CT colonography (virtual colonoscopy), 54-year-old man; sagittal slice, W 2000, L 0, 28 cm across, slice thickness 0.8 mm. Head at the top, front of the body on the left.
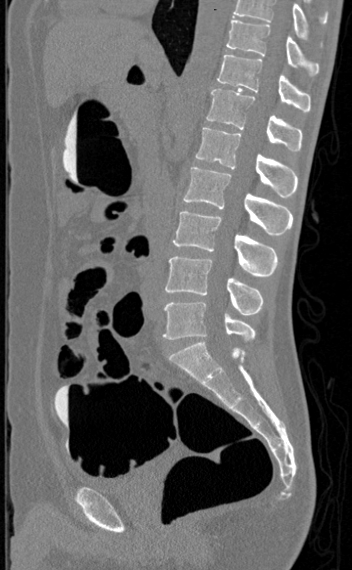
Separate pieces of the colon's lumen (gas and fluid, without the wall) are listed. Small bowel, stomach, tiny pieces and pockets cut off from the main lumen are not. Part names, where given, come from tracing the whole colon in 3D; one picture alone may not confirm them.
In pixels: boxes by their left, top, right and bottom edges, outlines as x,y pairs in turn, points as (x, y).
Patient prone: fluid settles along the front wall.
The plane lies in the midline. 5 separate pieces of colon lumen.
1. Loop of colon: (l=55, t=376, r=175, b=477); 6.0 cm wide; 5% of it is fluid, tagged bright, near 740 HU, up to 12 mm deep, fluid at (l=55, t=385, r=70, b=426).
2. Loop of colon: (l=63, t=100, r=130, b=195); 4.5 cm wide; 15% of it is fluid, contrast-tagged, about 740 HU, up to 12 mm deep, fluid at (l=63, t=113, r=78, b=181).
3. Loop of colon: (l=113, t=292, r=143, b=336); 2.2 cm wide; gas-filled, no fluid.
4. Loop of colon: outline (193,393,226,411,251,433,237,443,257,439,263,445,271,464,271,477,254,495,191,511,164,523,165,481,172,468,191,456,204,457,219,465,221,452,233,443,202,452,181,440,177,408); 4.1 cm wide; filled with gas.
5. Loop of colon: (l=170, t=389, r=181, b=401); 0.7 cm wide; gas-filled, no fluid.